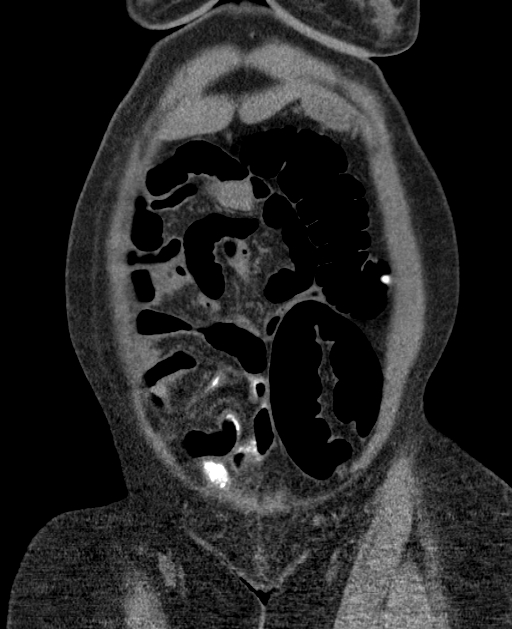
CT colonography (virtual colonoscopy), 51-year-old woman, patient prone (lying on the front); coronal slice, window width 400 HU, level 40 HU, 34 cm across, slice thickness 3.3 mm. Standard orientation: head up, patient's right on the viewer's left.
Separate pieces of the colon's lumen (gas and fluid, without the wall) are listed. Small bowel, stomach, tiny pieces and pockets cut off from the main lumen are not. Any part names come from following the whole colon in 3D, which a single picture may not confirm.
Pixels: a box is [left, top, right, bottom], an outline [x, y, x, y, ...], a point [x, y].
2 separate pieces of colon lumen.
1. Transverse colon, on the patient's left: outline [288, 131, 336, 146, 344, 167, 335, 175, 350, 177, 362, 190, 351, 200, 364, 202, 366, 223, 357, 231, 367, 243, 354, 252, 365, 254, 358, 272, 369, 262, 382, 288, 373, 314, 343, 311, 319, 283, 319, 268, 337, 261, 320, 261, 319, 249, 333, 241, 312, 239, 310, 226, 323, 218, 306, 223, 298, 205, 307, 196, 294, 200, 282, 187, 279, 176, 289, 159, 285, 156, 274, 174, 263, 175, 252, 169, 253, 143, 244, 156, 249, 141]; 3.3 cm wide; no fluid.
2. Sigmoid colon, on the patient's left: outline [309, 302, 320, 304, 356, 329, 374, 358, 379, 376, 375, 414, 362, 433, 355, 417, 344, 421, 335, 409, 335, 391, 341, 379, 335, 372, 332, 352, 338, 339, 324, 336, 318, 320, 312, 323, 312, 342, 320, 352, 314, 369, 319, 386, 314, 398, 318, 409, 311, 418, 324, 423, 328, 431, 325, 446, 340, 441, 348, 447, 348, 453, 336, 458, 323, 476, 305, 470, 293, 457, 277, 427, 272, 400, 271, 371, 277, 335, 288, 314, 299, 304]; 3.1 cm wide; gas only.